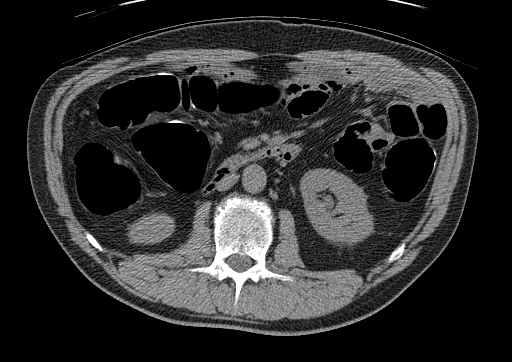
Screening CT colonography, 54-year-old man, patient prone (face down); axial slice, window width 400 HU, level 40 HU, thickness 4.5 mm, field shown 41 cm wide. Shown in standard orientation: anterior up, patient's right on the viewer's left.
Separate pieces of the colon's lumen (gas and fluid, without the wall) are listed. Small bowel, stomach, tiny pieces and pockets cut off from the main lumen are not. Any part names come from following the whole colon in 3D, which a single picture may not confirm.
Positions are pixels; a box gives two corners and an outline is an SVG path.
The slice lies about 8 cm above the iliac crests. Colon lumen: 7 pieces.
1. Ascending colon, on the patient's right: x1=76 y1=145 x2=138 y2=212; 3.8 cm wide; no fluid.
2. Transverse colon, on the patient's right: outline M160 72L168 73L175 80L178 98L175 106L161 109L153 101L142 119L130 116L126 125L120 122L105 124L100 119L99 111L104 105L100 100L106 92L138 79L149 80Z; 2.9 cm wide; no fluid.
3. Transverse colon near the hepatic flexure, on the patient's right: outline M174 119L183 121L192 129L189 134L192 139L202 134L208 146L198 184L189 190L175 187L163 178L143 154L145 144L136 148L133 141L139 131Z; 3.9 cm wide; under 5% fluid, tagged (390 HU), up to 4 mm deep, fluid at x1=168 y1=119 x2=181 y2=123.
4. Transverse colon, on the patient's right: x1=183 y1=83 x2=188 y2=105; 0.4 cm wide; filled with gas.
5. Transverse colon, on the patient's right: x1=191 y1=78 x2=215 y2=109; 1.9 cm wide; filled with gas.
6. Transverse colon, near the midline: x1=220 y1=85 x2=273 y2=110; 2.1 cm wide; filled with gas.
7. Descending colon, on the patient's left: x1=384 y1=142 x2=433 y2=198; 3.3 cm wide; gas-filled, no fluid.
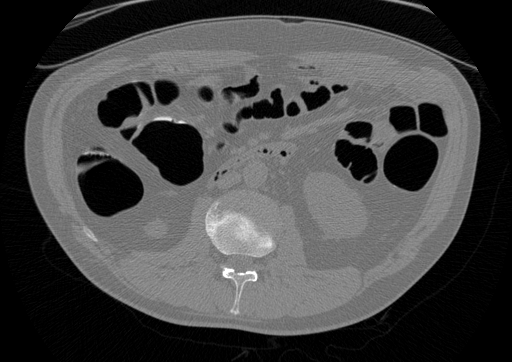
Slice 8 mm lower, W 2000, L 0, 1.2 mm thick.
The open lumen of the colon shows in 9 places.
1. Ascending colon, on the patient's right: x1=78 y1=155 x2=101 y2=162; 0.5 cm wide; filled with gas.
2. Ascending colon, on the patient's right: x1=78 y1=156 x2=142 y2=215; 4.1 cm wide; gas only.
3. Transverse colon, on the patient's right: x1=98 y1=84 x2=141 y2=126; 2.4 cm wide; gas only.
4. Transverse colon, on the patient's right: x1=121 y1=128 x2=135 y2=139; 0.6 cm wide; gas only.
5. Transverse colon near the hepatic flexure, on the patient's right: x1=132 y1=116 x2=202 y2=184; 4.2 cm wide; 5% of it is fluid, tagged (470 HU), up to 7 mm deep, fluid at x1=153 y1=116 x2=188 y2=124.
6. Transverse colon, on the patient's right: x1=138 y1=83 x2=153 y2=103; 0.6 cm wide; gas only.
7. Transverse colon, on the patient's right: x1=155 y1=81 x2=177 y2=103; 1.4 cm wide; filled with gas.
8. Transverse colon, on the patient's right: x1=201 y1=88 x2=211 y2=100; 0.7 cm wide; gas-filled, no fluid.
9. Descending colon, on the patient's left: x1=384 y1=135 x2=437 y2=190; 3.8 cm wide; filled with gas.
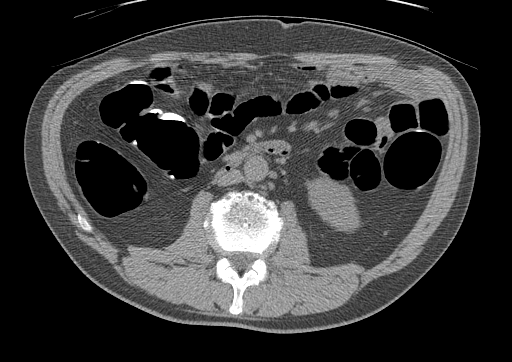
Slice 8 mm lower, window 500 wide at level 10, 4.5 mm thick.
3 separate pieces of colon lumen.
1. Ascending colon, on the patient's right: outline M87 142L111 150L135 169L144 183L143 190L130 180L133 194L140 198L139 203L112 215L103 214L95 208L76 173V164H87L95 159L78 155L79 147Z; 3.8 cm wide; no fluid.
2. Transverse colon near the hepatic flexure, on the patient's right: outline M131 85L146 86L151 94L150 103L141 107L135 118H142L151 110H158L153 113L157 120L163 114L172 113L181 117L184 127L194 132L197 166L190 176L176 177L172 173L176 167L159 166L140 148L135 137L129 141L124 138L121 130L127 125L126 120L113 126L103 119L100 109L104 99Z; 3.7 cm wide; 5% of it is fluid, tagged bright, near 870 HU, up to 8 mm deep, fluid at x1=159 y1=113 x2=183 y2=122.
3. Descending colon, on the patient's left: x1=385 y1=133 x2=439 y2=187; 3.9 cm wide; filled with gas.